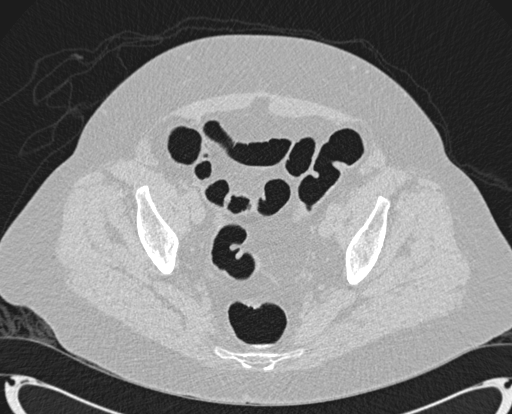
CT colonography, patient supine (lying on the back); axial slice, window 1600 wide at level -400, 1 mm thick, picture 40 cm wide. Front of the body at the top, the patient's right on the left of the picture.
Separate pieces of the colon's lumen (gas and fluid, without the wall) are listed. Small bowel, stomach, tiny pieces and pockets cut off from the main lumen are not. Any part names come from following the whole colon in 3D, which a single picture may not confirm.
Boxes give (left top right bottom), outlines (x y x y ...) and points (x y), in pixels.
Height: about 10 cm below the iliac crests. The open lumen of the colon shows in 4 places.
| Part | Side | Place | Width | Content |
| --- | --- | --- | --- | --- |
| cecum | on the patient's right | (168 127 200 163) | 2.5 cm | no fluid |
| sigmoid colon | near the midline | outline (227 226 238 226 245 232 245 237 241 242 232 242 228 248 232 252 238 249 234 254 236 260 239 260 244 254 248 254 251 257 253 269 248 276 235 277 226 269 220 268 213 261 212 251 215 239 221 229) | 1.5 cm | gas-filled, no fluid |
| rectum near the sigmoid colon | near the midline | (229 303 285 343) | 2.8 cm | gas, with bright residue at its wall |
| sigmoid colon | on the patient's left | outline (344 129 352 130 358 135 362 152 350 164 337 159 330 161 338 171 338 176 308 208 308 205 300 198 299 187 307 176 310 175 315 179 319 177 320 174 314 169 314 165 322 147 334 133) | 2.5 cm | filled with gas |